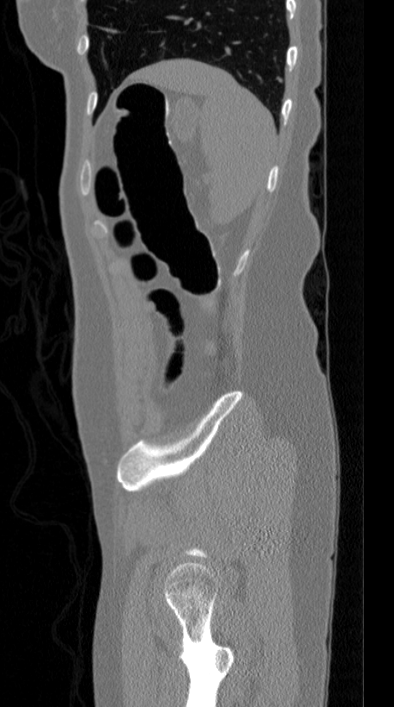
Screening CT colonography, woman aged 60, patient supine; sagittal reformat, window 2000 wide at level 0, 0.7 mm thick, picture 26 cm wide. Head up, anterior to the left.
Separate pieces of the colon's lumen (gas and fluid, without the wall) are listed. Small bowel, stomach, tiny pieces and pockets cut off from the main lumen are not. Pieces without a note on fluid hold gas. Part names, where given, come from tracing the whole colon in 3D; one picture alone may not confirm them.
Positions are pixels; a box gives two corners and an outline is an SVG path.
The plane lies 10 cm left of the midline. The open lumen of the colon shows in one place.
| Part | Place | Width | Content |
| --- | --- | --- | --- |
| descending colon running into the left colic (splenic) flexure | outline M137 83L158 90L168 99V118L163 126L169 133L167 144L182 177L185 204L194 228L207 240L215 268L220 270L216 274L219 285L208 292L195 293L182 286L169 264L147 247L130 210L114 137L117 125L130 113L117 106L119 95Z | 3.9 cm | a little fluid, tagged (350 HU), up to 3 mm deep, fluid at x1=164 y1=98 x2=168 y2=120 |